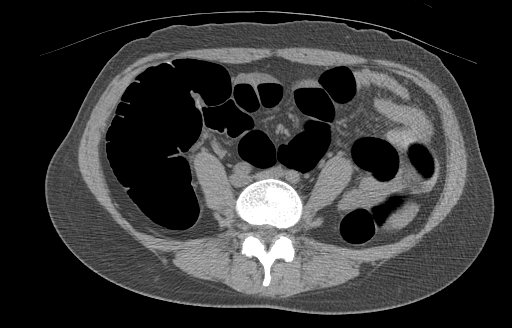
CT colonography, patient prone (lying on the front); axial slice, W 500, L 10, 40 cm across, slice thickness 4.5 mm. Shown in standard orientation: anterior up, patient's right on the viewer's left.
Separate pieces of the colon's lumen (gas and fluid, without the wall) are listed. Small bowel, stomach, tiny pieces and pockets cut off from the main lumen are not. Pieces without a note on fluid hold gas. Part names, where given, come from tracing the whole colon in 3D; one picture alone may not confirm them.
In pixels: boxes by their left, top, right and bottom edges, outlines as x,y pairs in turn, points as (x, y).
Height: about 1 cm above the iliac crests. 3 separate pieces of colon lumen.
1. Stretch from the ascending colon to the cecum, on the patient's right: outline (178,60,217,65,229,79,229,94,217,103,207,103,200,92,188,90,200,117,198,135,186,150,177,144,176,151,165,155,168,160,183,159,188,168,197,215,184,228,159,223,140,207,128,192,131,187,124,185,115,173,107,150,107,144,112,142,107,134,113,120,126,117,117,112,119,105,132,103,122,98,127,89,132,84,139,85,142,80,138,77,150,68,165,64,177,71,173,62); 5.1 cm wide.
2. Descending colon, on the patient's left: (l=341, t=210, r=373, b=242); 2.4 cm wide.
3. Transverse colon, on the patient's left: (l=414, t=151, r=430, b=166); 0.8 cm wide.